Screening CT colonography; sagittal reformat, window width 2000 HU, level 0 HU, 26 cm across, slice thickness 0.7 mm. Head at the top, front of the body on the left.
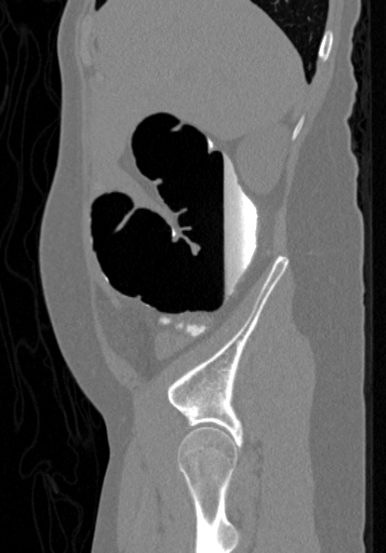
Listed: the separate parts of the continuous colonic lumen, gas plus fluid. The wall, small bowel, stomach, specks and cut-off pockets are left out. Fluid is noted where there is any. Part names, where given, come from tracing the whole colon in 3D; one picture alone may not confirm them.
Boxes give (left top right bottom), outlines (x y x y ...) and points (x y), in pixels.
Position: supine (face up), as the fluid layers on the back side.
The plane lies 8 cm right of the midline. One piece of colon lumen.
| Part | Place | Width | Content |
| --- | --- | --- | --- |
| ascending colon near the cecum | outline (155 114 178 120 170 132 187 124 209 138 213 145 207 153 226 154 256 207 252 258 214 310 160 311 139 293 120 292 93 247 93 203 119 192 132 207 114 232 145 208 169 226 172 242 182 238 192 256 201 249 183 233 192 226 179 224 188 208 171 209 158 190 163 179 151 179 138 168 133 135) | 4.7 cm | about 15% fluid, tagged (670 HU), up to 25 mm deep, fluid at (206 138 213 150) and (221 152 257 295) |